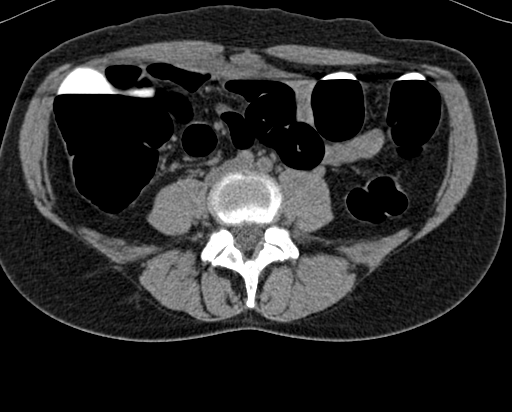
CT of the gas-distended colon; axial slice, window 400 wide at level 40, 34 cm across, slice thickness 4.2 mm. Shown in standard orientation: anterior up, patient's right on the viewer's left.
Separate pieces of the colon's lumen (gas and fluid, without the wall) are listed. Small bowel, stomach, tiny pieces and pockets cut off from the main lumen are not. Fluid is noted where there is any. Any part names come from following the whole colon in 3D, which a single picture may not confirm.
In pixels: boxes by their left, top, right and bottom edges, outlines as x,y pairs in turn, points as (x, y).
The fluid lies against the front wall of the bowel, so the patient is prone (face down).
Level: at the top of the iliac crests. The open lumen of the colon shows in 4 places.
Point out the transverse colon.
On the patient's left, (l=313, t=73, r=362, b=139), 3.3 cm wide, 5% of it is fluid, tagged (810 HU), up to 6 mm deep, fluid at (l=323, t=73, r=354, b=81); on the patient's left, (l=389, t=73, r=438, b=144), 3.0 cm wide, about 5% fluid, tagged (790 HU), up to 6 mm deep, fluid at (l=399, t=73, r=424, b=81).
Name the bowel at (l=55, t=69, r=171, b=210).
Ascending colon near the cecum, 4.7 cm wide, 15% of it is fluid, tagged bright, near 360 HU, up to 19 mm deep, fluid at (l=56, t=69, r=118, b=97) and (l=130, t=87, r=156, b=102).
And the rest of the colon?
Descending colon, on the patient's left, outline (380,179,385,180,405,198,404,208,396,213,391,213,384,209,380,217,376,218,363,218,354,214,348,204,349,195,353,191,360,190,371,198,370,185), 1.7 cm wide.